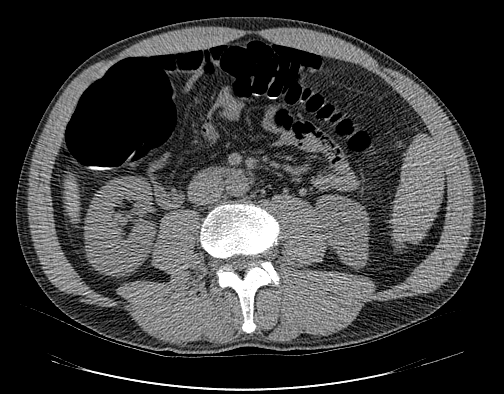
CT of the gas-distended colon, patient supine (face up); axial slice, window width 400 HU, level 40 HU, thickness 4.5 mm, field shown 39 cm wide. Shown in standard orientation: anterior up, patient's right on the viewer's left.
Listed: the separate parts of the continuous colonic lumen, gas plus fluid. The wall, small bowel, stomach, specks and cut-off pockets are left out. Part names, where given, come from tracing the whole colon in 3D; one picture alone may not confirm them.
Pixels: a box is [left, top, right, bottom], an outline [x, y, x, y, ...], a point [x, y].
Height: about 3 cm above the top of the iliac crests. 7 separate pieces of colon lumen.
1. Colon, on the patient's right: outline [142, 58, 156, 65, 168, 81, 168, 98, 175, 113, 173, 126, 166, 138, 157, 143, 148, 143, 147, 127, 140, 145, 135, 145, 120, 163, 108, 169, 92, 169, 87, 155, 79, 147, 68, 145, 67, 127, 91, 86, 97, 83, 102, 94, 112, 93, 113, 87, 105, 78, 110, 69, 126, 59, 144, 64]; 5.3 cm wide; under 5% fluid, tagged bright, near 230 HU, up to 5 mm deep, fluid at [89, 164, 109, 170].
2. Colon, near the midline: outline [252, 42, 263, 44, 258, 57, 252, 59, 253, 66, 258, 70, 262, 68, 268, 47, 271, 50, 270, 60, 274, 61, 276, 56, 274, 72, 269, 76, 269, 80, 265, 83, 262, 92, 256, 92, 255, 89, 260, 76, 254, 72, 247, 74, 244, 77, 248, 85, 247, 91, 245, 94, 241, 94, 236, 90, 236, 85, 240, 79, 223, 67, 222, 59, 224, 54, 233, 48, 241, 48, 247, 51, 249, 44]; 2.1 cm wide; gas-filled, no fluid.
3. Colon, on the patient's left: [269, 73, 283, 95]; 0.7 cm wide; gas-filled, no fluid.
4. Colon, on the patient's left: [280, 53, 288, 75]; 0.6 cm wide; filled with gas.
5. Colon, on the patient's left: [286, 84, 299, 102]; 0.8 cm wide; gas only.
6. Colon, on the patient's left: [309, 97, 321, 109]; 0.8 cm wide; gas-filled, no fluid.
7. Colon, on the patient's left: [351, 134, 366, 148]; 1.0 cm wide; filled with gas.